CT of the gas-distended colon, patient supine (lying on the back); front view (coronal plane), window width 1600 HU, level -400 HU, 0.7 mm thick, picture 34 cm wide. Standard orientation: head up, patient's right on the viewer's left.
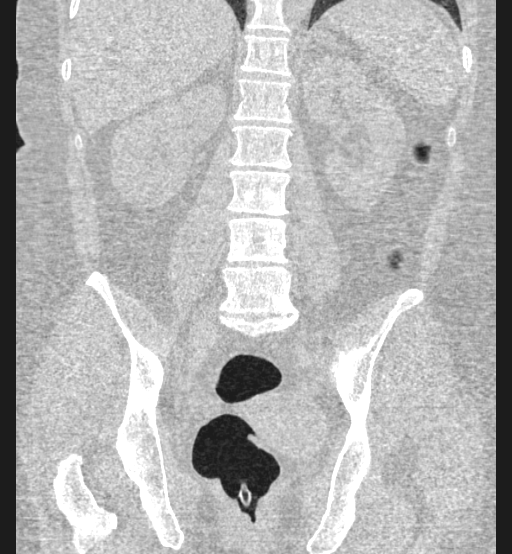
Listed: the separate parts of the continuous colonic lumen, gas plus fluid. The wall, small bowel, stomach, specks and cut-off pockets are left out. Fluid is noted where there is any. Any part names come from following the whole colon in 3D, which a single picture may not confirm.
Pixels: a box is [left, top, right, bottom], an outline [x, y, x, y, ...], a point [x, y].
2 separate pieces of colon lumen.
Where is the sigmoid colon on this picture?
Near the midline, [216, 355, 280, 402], 2.8 cm wide.
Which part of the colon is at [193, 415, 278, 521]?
Rectum, 3.6 cm wide.